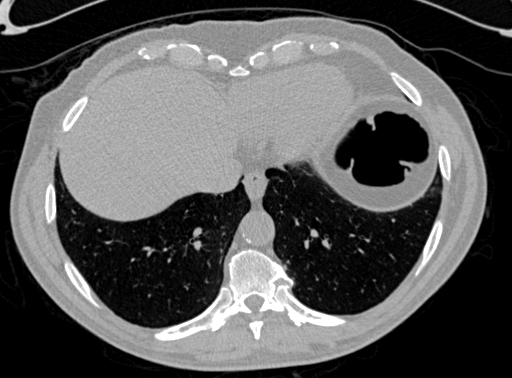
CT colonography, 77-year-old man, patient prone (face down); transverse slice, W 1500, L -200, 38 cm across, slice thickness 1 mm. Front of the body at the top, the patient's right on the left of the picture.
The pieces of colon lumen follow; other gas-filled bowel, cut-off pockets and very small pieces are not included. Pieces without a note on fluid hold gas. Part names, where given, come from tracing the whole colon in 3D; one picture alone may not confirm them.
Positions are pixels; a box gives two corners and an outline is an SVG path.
The slice lies about 25 cm above the top of the iliac crests. Colon lumen: one piece.
Loop of colon, on the patient's left, at x1=336 y1=112 x2=427 y2=185: 3.4 cm wide.
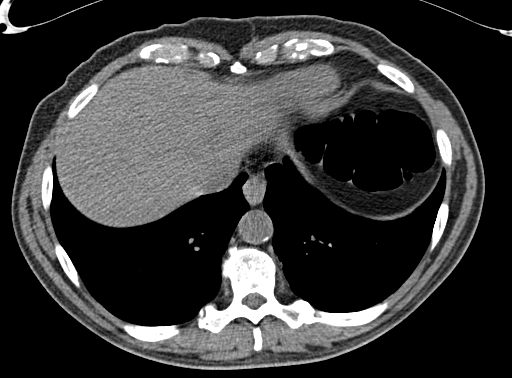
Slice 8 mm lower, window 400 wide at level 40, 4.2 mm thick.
Colon lumen: one piece.
Loop of colon, on the patient's left, at x1=301 y1=111 x2=433 y2=189: 3.9 cm wide.
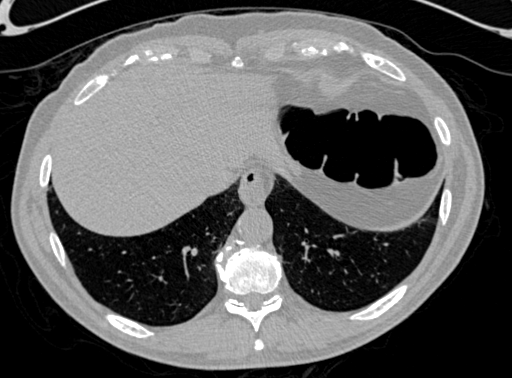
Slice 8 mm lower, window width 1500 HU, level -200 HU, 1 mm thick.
Colon lumen: one piece.
Loop of colon, on the patient's left, at x1=281 y1=107 x2=436 y2=187: 4.1 cm wide.